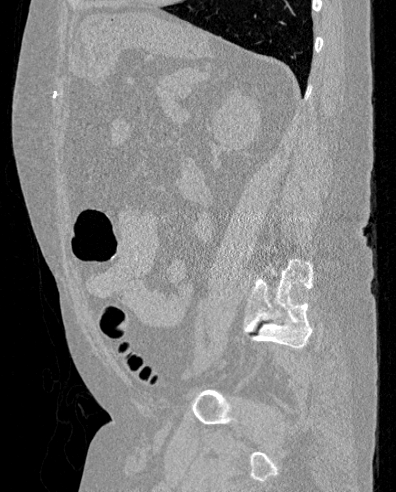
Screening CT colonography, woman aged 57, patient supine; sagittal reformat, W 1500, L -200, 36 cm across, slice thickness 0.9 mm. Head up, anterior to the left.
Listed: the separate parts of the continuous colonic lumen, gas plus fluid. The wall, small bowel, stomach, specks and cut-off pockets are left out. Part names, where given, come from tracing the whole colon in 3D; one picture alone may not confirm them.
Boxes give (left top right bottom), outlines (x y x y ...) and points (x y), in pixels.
The plane lies 6 cm left of the midline. 4 separate pieces of colon lumen.
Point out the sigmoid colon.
(100 307 123 337), 1.6 cm wide, no fluid; (128 355 141 370), 1.0 cm wide, gas only; (140 367 150 378), 0.7 cm wide, filled with gas.
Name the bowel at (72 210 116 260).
Transverse colon, 3.6 cm wide, almost all gas.